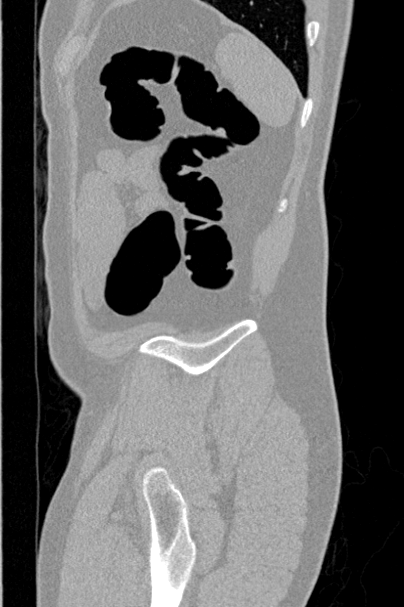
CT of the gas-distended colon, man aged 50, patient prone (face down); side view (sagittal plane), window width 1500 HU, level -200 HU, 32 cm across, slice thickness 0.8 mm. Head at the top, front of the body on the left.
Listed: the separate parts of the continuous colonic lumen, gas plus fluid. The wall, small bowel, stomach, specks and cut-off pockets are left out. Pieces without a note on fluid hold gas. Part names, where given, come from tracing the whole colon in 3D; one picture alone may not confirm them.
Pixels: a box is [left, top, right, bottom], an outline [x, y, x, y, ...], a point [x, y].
The plane lies 12 cm left of the midline. Colon lumen: 4 pieces.
1. Splenic flexure running into the transverse colon: [100, 47, 173, 139]; 3.6 cm wide.
2. Sigmoid colon: outline [159, 211, 172, 217, 179, 259, 162, 277, 158, 292, 143, 309, 131, 314, 119, 313, 105, 296, 111, 265, 128, 234]; 4.3 cm wide.
3. Descending colon running into the splenic flexure: outline [182, 56, 202, 64, 217, 84, 215, 91, 228, 90, 258, 123, 253, 139, 244, 144, 231, 141, 218, 156, 207, 158, 193, 147, 192, 153, 201, 163, 181, 164, 176, 172, 178, 176, 198, 172, 198, 181, 207, 177, 213, 182, 221, 199, 215, 209, 220, 212, 219, 219, 190, 212, 184, 201, 171, 195, 161, 173, 162, 158, 174, 139, 205, 135, 229, 138, 224, 127, 213, 129, 185, 113, 175, 83]; 2.9 cm wide.
4. Descending colon: [185, 219, 232, 288]; 3.0 cm wide.